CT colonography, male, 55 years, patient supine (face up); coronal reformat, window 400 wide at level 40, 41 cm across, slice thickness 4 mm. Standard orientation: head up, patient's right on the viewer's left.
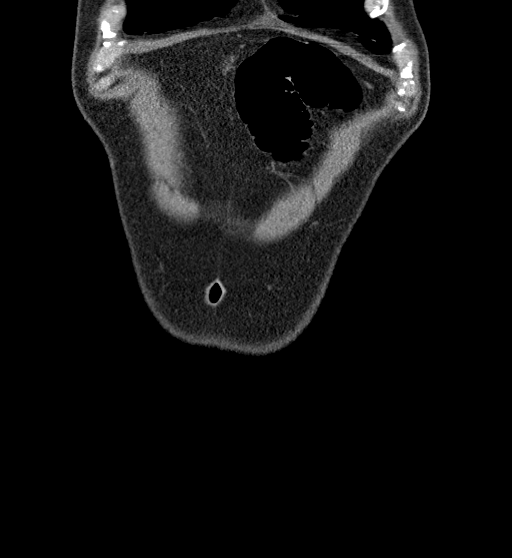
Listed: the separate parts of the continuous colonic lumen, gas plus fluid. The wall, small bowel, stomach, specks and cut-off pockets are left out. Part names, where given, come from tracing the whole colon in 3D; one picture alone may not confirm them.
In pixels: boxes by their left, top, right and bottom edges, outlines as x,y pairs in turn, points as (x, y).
The open lumen of the colon shows in one place.
Colonic loop, near the midline, at outline (278,38,325,49,345,69,358,92,351,107,333,105,332,90,325,104,314,106,303,99,293,76,285,73,282,78,292,88,282,92,296,94,304,108,298,113,306,113,305,121,309,122,308,134,296,141,301,146,293,155,282,155,259,144,259,137,250,127,253,122,246,122,238,109,236,95,241,65): 3.8 cm wide, gas only.